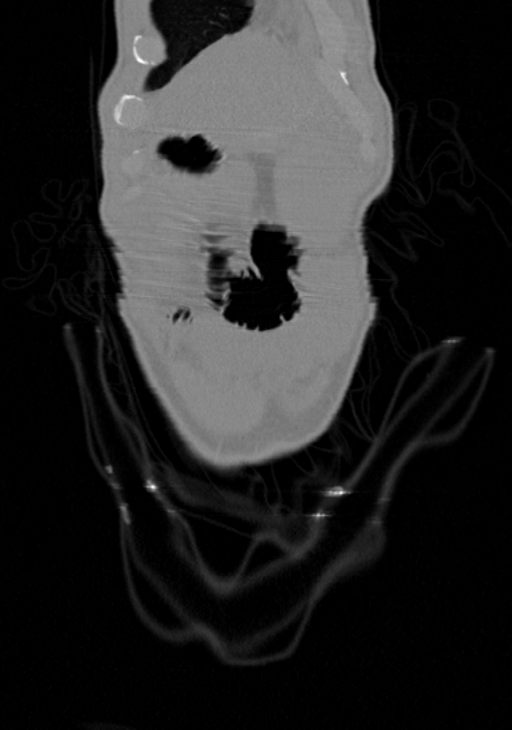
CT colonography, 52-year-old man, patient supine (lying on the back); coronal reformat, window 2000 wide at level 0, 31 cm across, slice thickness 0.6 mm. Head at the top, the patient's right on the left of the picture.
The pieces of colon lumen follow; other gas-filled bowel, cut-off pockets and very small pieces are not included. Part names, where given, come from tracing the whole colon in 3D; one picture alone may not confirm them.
In pixels: boxes by their left, top, right and bottom edges, outlines as x,y pairs in turn, points as (x, y).
3 separate pieces of colon lumen.
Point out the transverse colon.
Near the midline, (l=211, t=254, r=224, b=269), 0.7 cm wide, filled with gas; near the midline, outline (260,226,264,231,283,232,283,243,292,245,287,255,295,256,296,262,286,269,286,278,296,293,292,303,298,305,288,320,280,313,278,325,262,330,258,325,251,329,244,321,241,325,237,320,230,321,224,314,230,303,230,282,213,282,213,278,252,279,249,270,257,279,263,279,251,254,254,231), 2.8 cm wide, no fluid.
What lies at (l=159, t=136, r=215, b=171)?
Right colic (hepatic) flexure, 1.7 cm wide, gas-filled, no fluid.